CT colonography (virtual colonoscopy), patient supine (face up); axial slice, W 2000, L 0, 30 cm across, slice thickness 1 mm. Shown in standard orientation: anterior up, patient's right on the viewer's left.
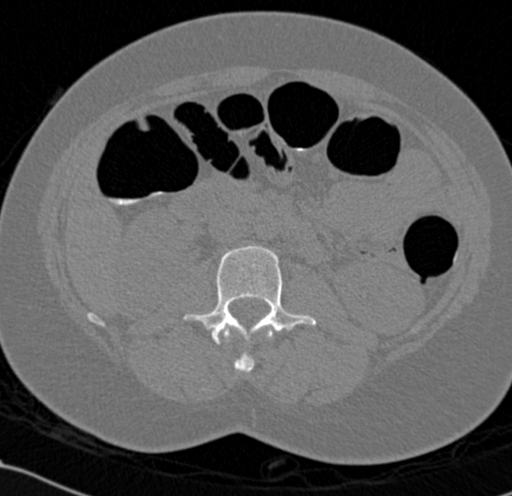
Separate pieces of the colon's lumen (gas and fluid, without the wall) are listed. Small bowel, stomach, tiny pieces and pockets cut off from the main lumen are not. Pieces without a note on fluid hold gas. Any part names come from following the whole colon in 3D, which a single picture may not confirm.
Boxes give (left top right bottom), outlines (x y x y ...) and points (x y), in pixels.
Height: about 6 cm above the top of the iliac crests. The open lumen of the colon shows in 4 places.
Ascending colon, on the patient's right, at (98 116 197 204): 3.8 cm wide, under 5% fluid, contrast-tagged, about 490 HU, up to 5 mm deep, fluid at (107 196 139 204). Transverse colon, on the patient's left, at (268 82 337 151): 3.4 cm wide, a trace of fluid. Transverse colon, on the patient's left, at (327 117 399 174): 3.2 cm wide. Descending colon, on the patient's left, at (404 216 457 282): 3.0 cm wide.
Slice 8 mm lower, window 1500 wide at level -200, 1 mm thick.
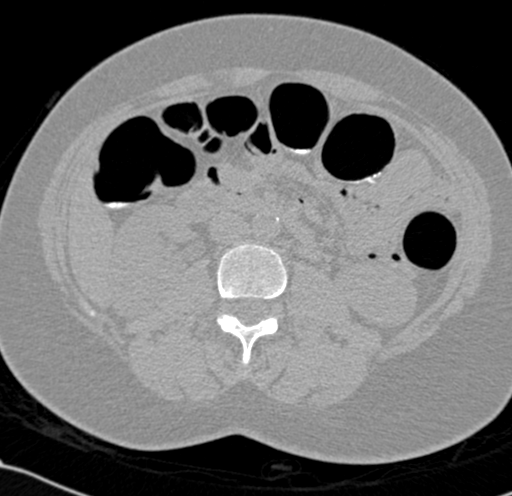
4 separate pieces of colon lumen.
Ascending colon, on the patient's right, at (95 117 194 201): 3.5 cm wide, gas-filled; some tagged residue lies along the wall. Transverse colon, on the patient's left, at (270 84 327 153): 3.3 cm wide, under 5% fluid, contrast-tagged, about 470 HU, up to 4 mm deep, fluid at (290 147 309 153). Transverse colon, on the patient's left, at (322 114 393 179): 3.6 cm wide, gas-filled; some tagged residue lies along the wall. Descending colon, on the patient's left, at (404 212 455 268): 3.0 cm wide.
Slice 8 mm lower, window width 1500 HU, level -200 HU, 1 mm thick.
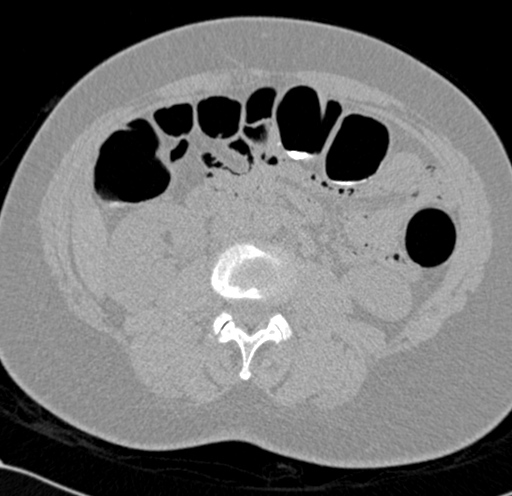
5 separate pieces of colon lumen.
Ascending colon, on the patient's right, at (95 119 169 201): 3.5 cm wide. Ascending colon, on the patient's right, at (171 140 187 160): 0.6 cm wide. Transverse colon, on the patient's left, at (277 86 340 158): 2.6 cm wide, 5% of it is fluid, tagged (1000 HU), up to 6 mm deep, fluid at (286 149 311 158). Transverse colon, on the patient's left, at (326 115 388 185): 3.0 cm wide, 5% of it is fluid, tagged bright, near 450 HU, up to 4 mm deep, fluid at (333 180 360 185). Descending colon, on the patient's left, at (406 209 454 266): 2.8 cm wide.